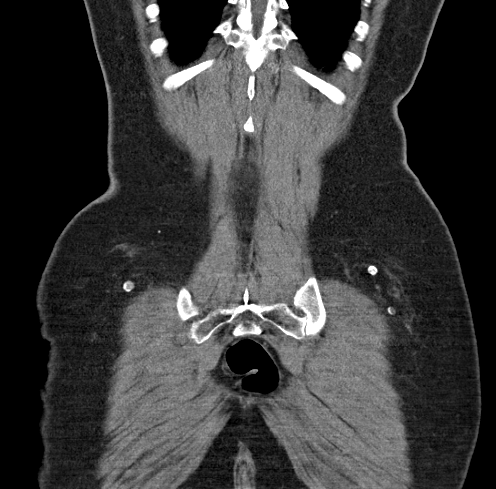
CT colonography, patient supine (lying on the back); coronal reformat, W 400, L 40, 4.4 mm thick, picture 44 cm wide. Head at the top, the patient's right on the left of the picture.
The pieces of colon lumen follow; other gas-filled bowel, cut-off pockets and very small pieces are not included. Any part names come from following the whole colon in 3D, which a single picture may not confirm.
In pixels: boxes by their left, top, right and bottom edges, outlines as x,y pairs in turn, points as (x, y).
Colon lumen: one piece.
1. Rectum near the sigmoid colon, near the midline: outline (242,341,252,341,257,344,270,360,276,375,276,380,270,388,261,390,249,388,245,385,246,378,256,375,260,371,256,366,239,372,233,370,230,366,227,357,228,351); 2.5 cm wide; gas only.